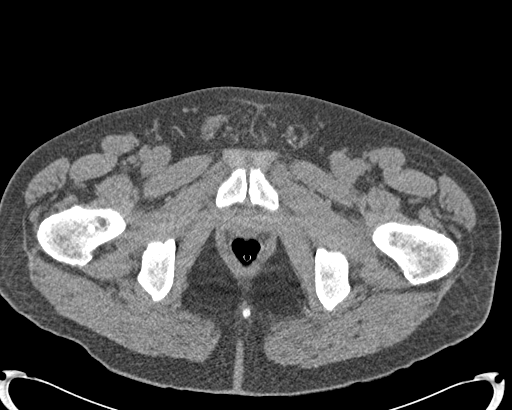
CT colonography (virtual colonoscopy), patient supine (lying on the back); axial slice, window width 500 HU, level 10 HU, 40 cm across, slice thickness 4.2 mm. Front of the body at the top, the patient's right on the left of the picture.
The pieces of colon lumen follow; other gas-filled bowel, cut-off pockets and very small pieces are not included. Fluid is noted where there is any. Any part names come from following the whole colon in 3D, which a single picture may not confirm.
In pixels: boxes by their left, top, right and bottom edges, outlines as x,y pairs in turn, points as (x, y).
The slice lies about 18 cm below the top of the iliac crests. One piece of colon lumen.
1. Rectum, near the midline: outline (235,241,241,241,247,244,250,241,256,243,258,245,258,249,253,257,250,252,246,250,241,256,243,261,234,250,233,243); 1.0 cm wide.